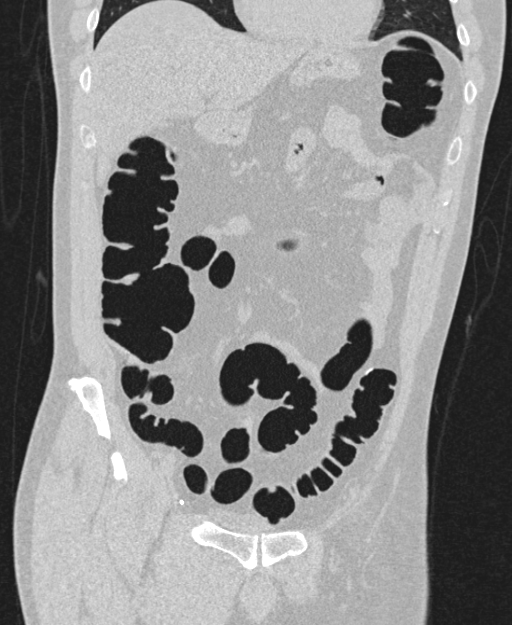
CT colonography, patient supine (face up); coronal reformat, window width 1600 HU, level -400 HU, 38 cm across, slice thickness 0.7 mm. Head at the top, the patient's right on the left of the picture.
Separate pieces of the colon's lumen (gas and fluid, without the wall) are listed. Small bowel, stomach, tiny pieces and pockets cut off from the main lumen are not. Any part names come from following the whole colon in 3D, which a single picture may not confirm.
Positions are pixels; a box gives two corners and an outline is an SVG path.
8 separate pieces of colon lumen.
| Part | Side | Place | Width | Content |
| --- | --- | --- | --- | --- |
| stretch from the ascending colon to the cecum | on the patient's right | outline M147 137L163 145L173 168L159 179L177 186L169 199L173 208L156 207L167 218L152 229L166 228L168 237L165 253L151 268L180 267L193 300L182 329L160 327L171 337V347L152 362L106 333L105 323L118 327L122 321L102 313L104 281L131 286L140 276H104L106 248L134 246L108 239L103 211L114 173L137 172L119 166V158L135 156L130 144Z | 4.3 cm | filled with gas |
| sigmoid colon | near the midline | outline M251 344L278 350L287 364L296 366V378L304 377L314 390L315 403L310 410L315 413V421L309 423L304 433L296 428V440L285 443L276 452L260 443L259 428L268 413L279 407H295L285 403L291 392L286 390L279 398L263 397L258 390L260 379L255 377L247 385L252 393L245 401L234 404L223 396L220 384L227 358Z | 2.6 cm | gas-filled, no fluid |
| sigmoid colon | near the midline | x1=254 y1=487 x2=293 y2=523 | 1.9 cm | no fluid |
| sigmoid colon | on the patient's left | outline M303 475H306L309 478L316 494H307L306 496L300 494L297 483L299 480L302 479Z | 1.1 cm | gas-filled, no fluid |
| sigmoid colon | on the patient's left | outline M317 468L324 472L332 481V483L327 488L322 490L312 480L311 473Z | 1.1 cm | no fluid |
| sigmoid colon | on the patient's left | x1=323 y1=459 x2=341 y2=475 | 0.6 cm | no fluid |
| sigmoid colon | on the patient's left | outline M374 370H386L394 374L395 383L387 385L393 391L392 396L386 403L378 405L381 414L375 420L376 429L369 436H357L361 442L339 435L344 443L355 449L351 461L343 465L330 453L336 427L345 416L354 419L357 417L352 406L355 391L365 389L360 381Z | 1.9 cm | gas-filled, no fluid |
| left colic (splenic) flexure running into the transverse colon | on the patient's left | x1=382 y1=37 x2=442 y2=136 | 2.9 cm | filled with gas |